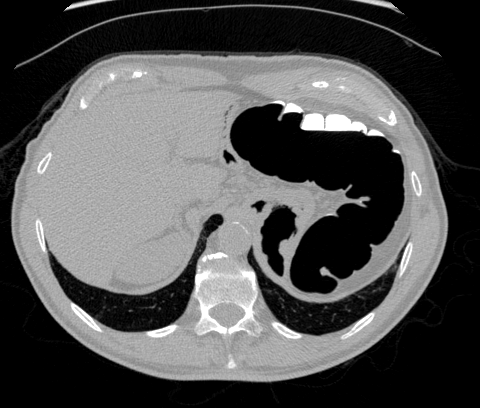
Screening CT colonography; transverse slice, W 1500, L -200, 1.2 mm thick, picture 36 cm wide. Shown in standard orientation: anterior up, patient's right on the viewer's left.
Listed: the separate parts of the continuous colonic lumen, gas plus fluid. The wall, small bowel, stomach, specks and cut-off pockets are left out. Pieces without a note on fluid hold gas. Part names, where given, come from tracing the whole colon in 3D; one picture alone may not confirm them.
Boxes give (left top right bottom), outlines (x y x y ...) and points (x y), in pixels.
Position: prone (lying on the front), as the fluid layers on the anterior side.
The slice lies about 13 cm above the iliac crests. Colon lumen: one piece.
1. Stretch from the descending colon to the transverse colon, on the patient's left: outline (274 101 297 105 305 114 343 115 368 130 376 130 391 145 390 151 399 155 402 164 403 201 390 230 379 243 368 244 368 260 349 275 341 278 321 266 320 275 336 282 328 292 306 291 293 283 290 269 301 239 320 219 337 218 342 205 366 208 363 202 371 198 347 196 351 183 344 189 326 189 313 179 290 181 267 174 239 155 230 137 235 120 248 109); 5.3 cm wide; 10% of it is fluid, tagged bright, near 1090 HU, fluid at outline (277 101 297 105 305 114 317 113 323 116 329 114 343 115 353 122 363 124 368 130 380 132 382 136 368 136 360 131 320 132 316 130 304 130 302 129 304 116 297 112 284 114 284 105 275 103).